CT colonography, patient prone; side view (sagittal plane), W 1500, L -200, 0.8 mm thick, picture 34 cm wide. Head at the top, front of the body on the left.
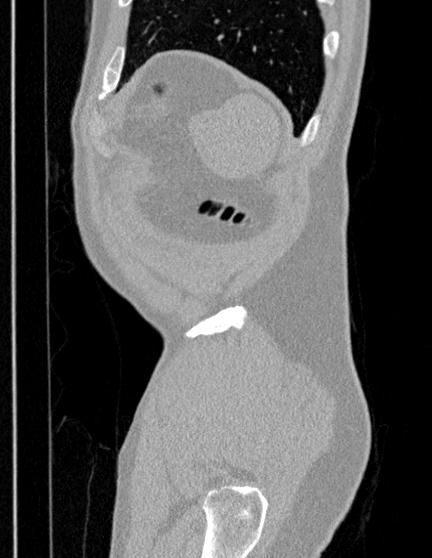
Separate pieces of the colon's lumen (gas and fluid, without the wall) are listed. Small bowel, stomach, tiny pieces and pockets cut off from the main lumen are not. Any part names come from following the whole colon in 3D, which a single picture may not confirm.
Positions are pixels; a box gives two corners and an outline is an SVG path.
The plane lies 14 cm left of the midline. 2 separate pieces of colon lumen.
Descending colon at x1=200 y1=201 x2=217 y2=212: 0.6 cm wide, filled with gas. Descending colon at x1=221 y1=207 x2=233 y2=219: 0.6 cm wide, no fluid.